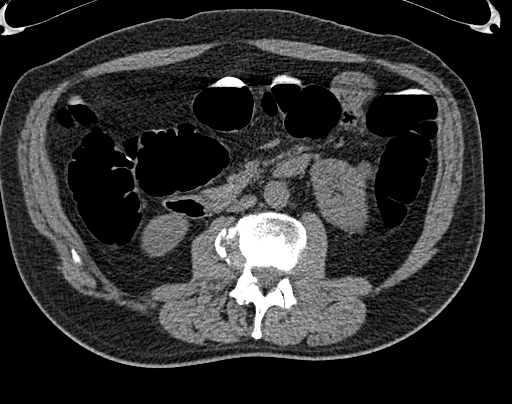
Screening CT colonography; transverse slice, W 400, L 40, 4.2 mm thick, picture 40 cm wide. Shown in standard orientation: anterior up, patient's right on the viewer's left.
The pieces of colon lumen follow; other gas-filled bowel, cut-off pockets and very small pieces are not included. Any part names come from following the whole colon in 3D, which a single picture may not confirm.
Positions are pixels; a box gives two corners and an outline is an SVG path.
The fluid lies against the front wall of the bowel, so the patient is prone (face down).
Height: about 5 cm above the top of the iliac crests. 10 separate pieces of colon lumen.
1. Hepatic flexure, on the patient's right: outline M94 132L103 136L113 152L131 163L130 167L111 164L108 168L111 172L128 171L132 187L120 196L125 200L134 194L138 206L134 210L138 219L132 229L109 242L100 239L88 226L69 180V166L78 161L74 153L79 148H87L82 144Z; 3.5 cm wide; no fluid.
2. Cecum, on the patient's right: x1=71 y1=98 x2=86 y2=120; 1.1 cm wide; fluid fills about 35%, up to 8 mm deep, fluid at x1=71 y1=98 x2=83 y2=107.
3. Transverse colon, on the patient's right: x1=137 y1=125 x2=227 y2=195; 4.1 cm wide; filled with gas.
4. Transverse colon, on the patient's right: x1=194 y1=77 x2=251 y2=129; 3.7 cm wide; fluid fills about 15%, tagged (750 HU), up to 10 mm deep, fluid at x1=210 y1=77 x2=245 y2=89.
5. Transverse colon, near the midline: outline M280 76L296 79L299 81L300 84L284 110L280 106L273 92L272 86L274 80Z; 1.9 cm wide; 35% of it is fluid, tagged bright, near 220 HU, up to 9 mm deep, fluid at x1=272 y1=76 x2=300 y2=87.
6. Transverse colon, on the patient's left: x1=285 y1=87 x2=337 y2=136; 3.2 cm wide; gas only.
7. Descending colon, on the patient's left: x1=368 y1=89 x2=435 y2=133; 2.8 cm wide; fluid fills about 10%, tagged bright, near 310 HU, up to 5 mm deep, fluid at x1=396 y1=89 x2=426 y2=95.
8. Descending colon, on the patient's left: x1=378 y1=134 x2=429 y2=201; 3.1 cm wide; no fluid.
9. Descending colon, on the patient's left: outline M379 196L385 200L400 205L403 208L402 215L395 221H391L379 200Z; 1.2 cm wide; filled with gas.
10. Descending colon, on the patient's left: x1=415 y1=122 x2=435 y2=136; 1.1 cm wide; filled with gas.